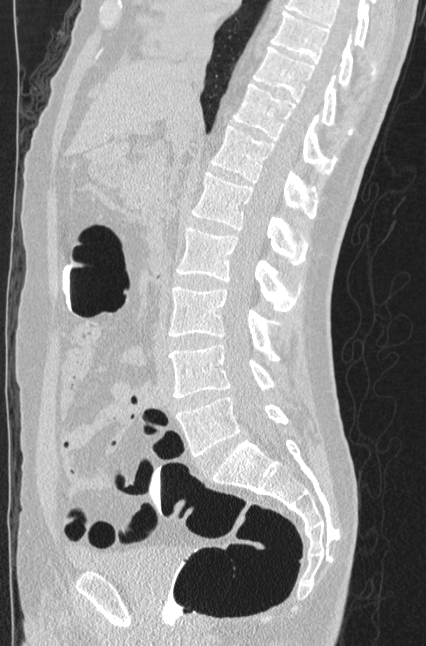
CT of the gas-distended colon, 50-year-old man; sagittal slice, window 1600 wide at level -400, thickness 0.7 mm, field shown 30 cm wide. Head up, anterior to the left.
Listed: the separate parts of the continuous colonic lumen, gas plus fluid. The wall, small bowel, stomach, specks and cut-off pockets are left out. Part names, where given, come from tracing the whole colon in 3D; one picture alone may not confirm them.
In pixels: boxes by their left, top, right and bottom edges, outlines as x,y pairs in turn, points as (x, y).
The fluid lies against the anterior wall of the bowel, so the patient is prone (face down).
The plane lies in the midline. Colon lumen: 3 pieces.
1. Loop of colon: (l=63, t=226, r=128, b=316); 3.4 cm wide; 10% of it is fluid, tagged bright, near 1140 HU, up to 8 mm deep, fluid at (l=63, t=261, r=74, b=309).
2. Loop of colon: outline (170,463,187,467,187,472,206,489,242,499,244,505,230,530,217,537,205,537,192,531,186,521,194,506,190,505,180,516,186,503,185,497,173,504,168,515,157,509,149,487,157,468); 2.9 cm wide; about 10% fluid, tagged (1110 HU), up to 10 mm deep, fluid at (l=149, t=468, r=162, b=509).
3. Rectum: outline (251,505,280,514,299,536,301,556,287,597,248,615,215,616,195,609,170,614,164,607,181,562,186,563,203,548,225,551,230,544,266,548,259,540,237,537); 4.8 cm wide; under 5% fluid, contrast-tagged, about 1090 HU, fluid at (l=175, t=566, r=183, b=577) and (l=164, t=586, r=184, b=614).